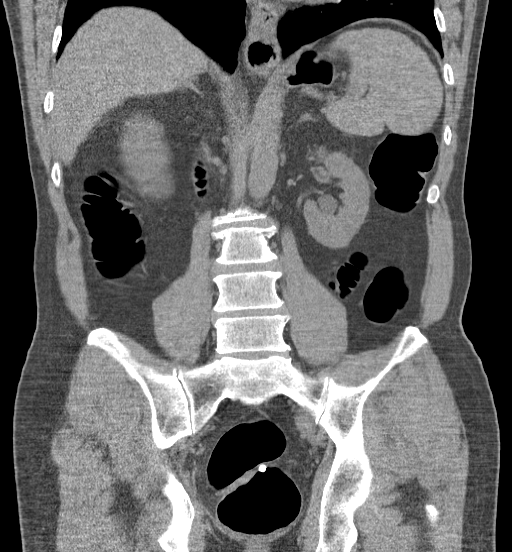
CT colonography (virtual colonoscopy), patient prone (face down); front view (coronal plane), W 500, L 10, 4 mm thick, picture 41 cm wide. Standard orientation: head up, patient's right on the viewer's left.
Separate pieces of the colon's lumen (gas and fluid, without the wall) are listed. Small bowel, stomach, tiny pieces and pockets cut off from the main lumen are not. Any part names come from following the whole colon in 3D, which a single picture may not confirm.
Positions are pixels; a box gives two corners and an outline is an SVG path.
6 separate pieces of colon lumen.
1. Ascending colon, on the patient's right: outline M87 196L114 199L119 210L126 211L135 221L139 234L133 243H141L139 256L117 275H107L99 267V264L110 262L96 258L93 244L96 238L91 234L83 210L84 205H95L85 198Z; 3.3 cm wide; gas only.
2. Ascending colon, on the patient's right: outline M94 178L100 179L104 182L113 192L114 195L113 196L98 193L88 189V182Z; 1.1 cm wide; filled with gas.
3. Rectum, near the midline: outline M258 422L272 425L280 432L284 440L283 449L277 456L263 459L229 483L218 487L209 477V464L219 441L239 425Z; 3.4 cm wide; gas-filled, no fluid.
4. Rectum, near the midline: x1=218 y1=469 x2=300 y2=532; 4.2 cm wide; gas-filled; some tagged residue lies along the wall.
5. Descending colon, on the patient's left: x1=365 y1=269 x2=404 y2=320; 2.6 cm wide; gas-filled, no fluid.
6. Descending colon, on the patient's left: x1=370 y1=135 x2=436 y2=208; 3.6 cm wide; filled with gas.